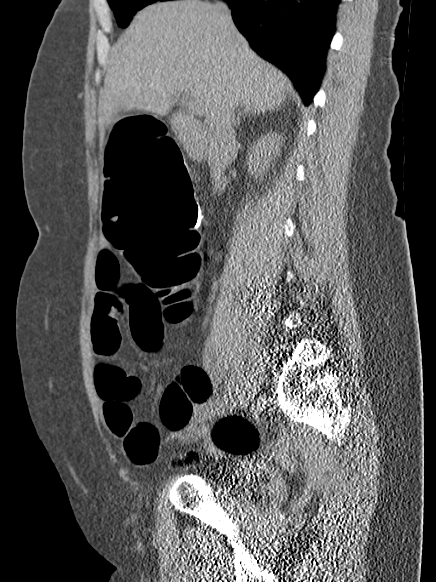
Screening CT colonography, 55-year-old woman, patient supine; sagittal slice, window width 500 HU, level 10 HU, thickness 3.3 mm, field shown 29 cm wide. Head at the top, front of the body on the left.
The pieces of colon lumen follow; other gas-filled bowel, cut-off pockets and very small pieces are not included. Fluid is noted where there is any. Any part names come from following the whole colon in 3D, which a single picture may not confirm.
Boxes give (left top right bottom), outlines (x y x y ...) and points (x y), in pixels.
The plane lies 4 cm right of the midline. 4 separate pieces of colon lumen.
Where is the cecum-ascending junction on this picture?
(166 292 186 302), 0.4 cm wide; (166 303 189 320), 1.0 cm wide.
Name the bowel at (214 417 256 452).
Sigmoid colon, 2.1 cm wide.
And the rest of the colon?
Hepatic flexure running into the ascending colon, (102 116 201 286), 5.3 cm wide, under 5% fluid, tagged bright, near 610 HU, up to 5 mm deep, fluid at (194 206 201 226).